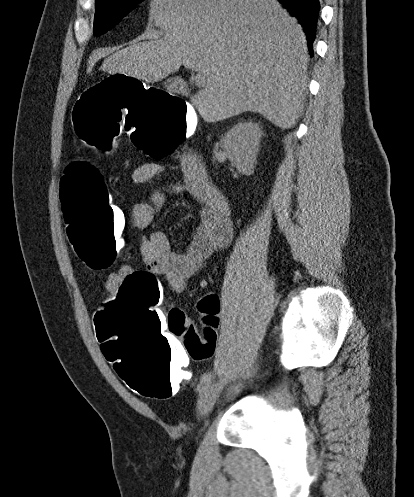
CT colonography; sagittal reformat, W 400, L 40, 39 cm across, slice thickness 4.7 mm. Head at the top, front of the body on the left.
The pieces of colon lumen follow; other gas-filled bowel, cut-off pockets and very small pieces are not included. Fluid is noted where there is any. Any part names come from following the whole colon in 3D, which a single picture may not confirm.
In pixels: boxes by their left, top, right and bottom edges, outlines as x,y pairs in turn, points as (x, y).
The fluid lies against the back wall of the bowel, so the patient is supine.
The plane lies 6 cm right of the midline. Colon lumen: 3 pieces.
| Part | Place | Width | Content |
| --- | --- | --- | --- |
| colon | (l=60, t=164, r=124, b=267) | 4.6 cm | about 10% fluid, tagged (880 HU), up to 16 mm deep, fluid at (l=108, t=204, r=124, b=248) |
| colon | outline (121,74,140,82,145,93,151,88,188,102,196,120,192,133,166,154,147,153,148,142,140,148,132,140,136,126,131,124,126,129,129,109,124,105,119,108,120,119,114,121,118,131,110,137,108,146,102,148,79,136,73,120,77,102,91,88) | 5.0 cm | 5% of it is fluid, contrast-tagged, about 760 HU, up to 12 mm deep, fluid at (l=184, t=102, r=196, b=136) |
| colon | outline (137,272,150,274,160,284,160,303,151,303,146,308,162,313,167,326,163,331,176,338,188,357,188,364,180,369,189,376,177,383,175,393,165,397,142,394,132,388,114,368,122,359,106,358,101,345,115,342,119,338,117,333,100,341,97,336,96,313,115,301,126,278) | 5.6 cm | about 15% fluid, tagged (760 HU), fluid at (l=156, t=286, r=162, b=304) and outline (152,308,156,308,162,313,167,326,163,331,176,338,185,349,188,357,188,364,182,365,180,369,189,373,189,376,183,377,177,383,178,388,176,392,171,391,169,379,170,348,166,338,160,334,160,321,157,313,151,309) |